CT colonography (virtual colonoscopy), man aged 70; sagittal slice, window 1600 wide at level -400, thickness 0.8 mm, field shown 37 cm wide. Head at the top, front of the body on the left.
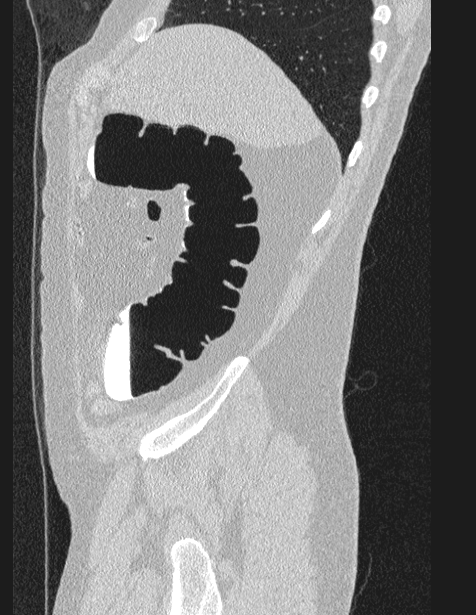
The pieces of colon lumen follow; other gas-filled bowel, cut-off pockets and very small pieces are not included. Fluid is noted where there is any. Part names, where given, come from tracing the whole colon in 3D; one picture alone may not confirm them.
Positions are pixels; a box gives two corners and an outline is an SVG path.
Patient prone: fluid settles along the anterior wall.
The plane lies 12 cm right of the midline. Colon lumen: one piece.
Stretch from the transverse colon to the ascending colon at outline M115 114L138 117L139 138L150 124H159L173 135L192 126L205 134L206 146L211 136L230 141L232 155L241 161L237 168L251 187L241 199L252 197L256 205L255 220L234 226L258 232L252 259L229 261L246 271L242 286L221 281L238 294L234 307L221 306L233 312L228 329L212 339L205 334L207 343L199 342L203 348L194 359L182 348L178 356L154 343L181 367L157 389L131 396L106 391L110 332L122 322V311L147 306L173 282L175 262H188L180 255L188 251L185 232L194 222L186 220L185 206L196 203L184 200L183 191L191 187L186 182L150 189L92 176L89 151L105 117Z: 4.8 cm wide, about 10% fluid, tagged (950 HU), up to 23 mm deep, fluid at x1=88 y1=148 x2=95 y2=176, x1=185 y1=205 x2=191 y2=213 and x1=104 y1=307 x2=133 y2=396.